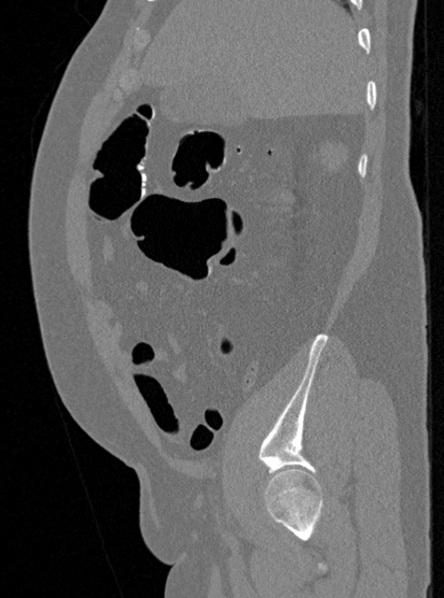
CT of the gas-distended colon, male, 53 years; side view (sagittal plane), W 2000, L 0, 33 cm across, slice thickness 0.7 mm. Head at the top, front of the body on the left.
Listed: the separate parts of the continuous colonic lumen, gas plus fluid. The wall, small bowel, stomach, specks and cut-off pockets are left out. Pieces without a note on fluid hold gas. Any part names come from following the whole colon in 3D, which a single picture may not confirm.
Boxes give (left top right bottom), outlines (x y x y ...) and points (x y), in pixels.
The fluid lies against the back wall of the bowel, so the patient is supine.
The plane lies 9 cm right of the midline. The open lumen of the colon shows in 5 places.
1. Transverse colon: (89 115 147 218); 3.3 cm wide; 5% of it is fluid, tagged bright, near 630 HU, up to 8 mm deep, fluid at (136 158 146 196).
2. Cecum: (131 195 225 279); 5.0 cm wide.
3. Transverse colon: (138 104 155 118); 0.8 cm wide; a trace of fluid.
4. Transverse colon near the hepatic flexure: (172 132 223 188); 2.3 cm wide; gas-filled; some tagged residue lies along the wall.
5. Cecum: (233 213 241 231); 0.6 cm wide.